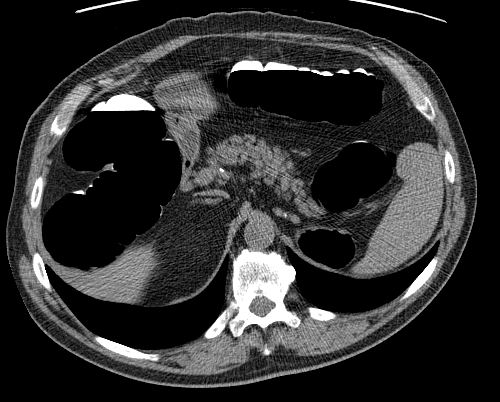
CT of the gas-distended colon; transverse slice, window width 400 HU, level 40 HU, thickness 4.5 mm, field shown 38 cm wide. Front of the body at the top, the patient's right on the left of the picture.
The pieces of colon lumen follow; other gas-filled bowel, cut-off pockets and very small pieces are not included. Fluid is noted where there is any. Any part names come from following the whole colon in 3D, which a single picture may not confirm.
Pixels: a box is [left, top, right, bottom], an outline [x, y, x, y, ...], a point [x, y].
Patient prone (lying on the front): fluid settles along the front wall.
The slice lies about 15 cm above the top of the iliac crests. Colon lumen: 3 pieces.
1. Transverse colon running into the right colic (hepatic) flexure, on the patient's right: outline [118, 95, 137, 97, 153, 108, 164, 126, 159, 140, 172, 142, 177, 148, 179, 179, 169, 199, 157, 204, 160, 210, 152, 224, 138, 233, 130, 229, 133, 236, 126, 243, 116, 240, 114, 243, 121, 248, 110, 253, 108, 261, 96, 265, 63, 262, 45, 243, 47, 215, 69, 195, 85, 197, 104, 172, 119, 171, 114, 160, 96, 169, 77, 168, 66, 159, 64, 143, 97, 105]; 5.1 cm wide; fluid fills about 5%, contrast-tagged, about 1210 HU, up to 14 mm deep, fluid at [93, 95, 153, 112].
2. Transverse colon near the splenic flexure, on the patient's left: [229, 62, 380, 124]; 4.0 cm wide; fluid fills about 10%, contrast-tagged, about 1030 HU, up to 10 mm deep, fluid at [232, 62, 308, 74], [355, 69, 370, 78], [338, 70, 351, 74] and [318, 72, 334, 76].
3. Descending colon, on the patient's left: [314, 143, 390, 209]; 3.9 cm wide.
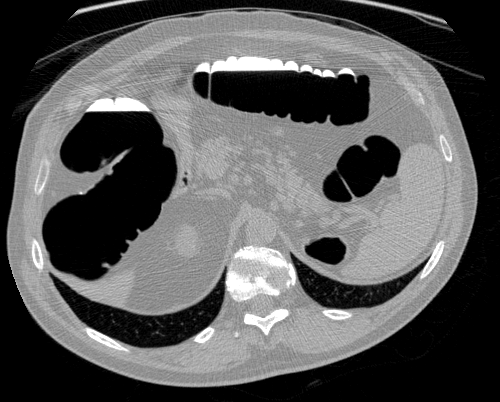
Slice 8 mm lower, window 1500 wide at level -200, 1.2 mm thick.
3 separate pieces of colon lumen.
1. Transverse colon running into the right colic (hepatic) flexure, on the patient's right: outline [118, 98, 136, 100, 148, 109, 161, 130, 161, 144, 174, 155, 176, 172, 152, 224, 142, 230, 137, 227, 136, 236, 124, 240, 128, 245, 119, 253, 118, 260, 113, 264, 103, 261, 100, 266, 105, 272, 88, 279, 55, 267, 43, 238, 43, 224, 54, 206, 71, 196, 85, 195, 105, 176, 110, 176, 113, 167, 132, 149, 125, 148, 110, 161, 110, 156, 102, 157, 92, 171, 76, 171, 61, 158, 63, 142, 87, 109, 98, 100]; 5.7 cm wide; 5% of it is fluid, tagged (1140 HU), up to 12 mm deep, fluid at [87, 98, 148, 112].
2. Transverse colon near the splenic flexure, across the midline: [193, 56, 368, 124]; 4.3 cm wide; fluid fills about 20%, contrast-tagged, about 930 HU, fluid at [197, 56, 354, 78].
3. Descending colon, on the patient's left: outline [371, 136, 385, 138, 398, 149, 395, 173, 389, 176, 382, 174, 372, 188, 360, 196, 353, 193, 339, 173, 338, 177, 350, 199, 330, 199, 324, 191, 326, 178, 333, 171, 339, 173, 339, 159, 350, 147, 359, 146, 366, 152, 368, 147, 365, 140]; 2.9 cm wide.
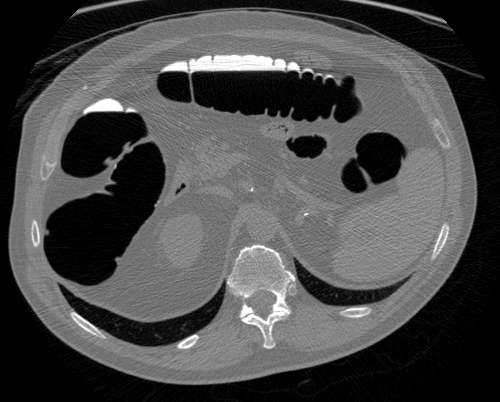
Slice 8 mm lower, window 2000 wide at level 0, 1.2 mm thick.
Colon lumen: 4 pieces.
1. Stretch from the transverse colon to the ascending colon, on the patient's right: outline [146, 143, 157, 147, 164, 166, 162, 187, 151, 213, 123, 252, 114, 257, 115, 267, 108, 277, 94, 284, 82, 284, 62, 276, 52, 267, 44, 249, 45, 236, 50, 233, 50, 215, 77, 199, 94, 194, 112, 196, 113, 192, 105, 188, 117, 184, 111, 178, 117, 164, 136, 146]; 5.5 cm wide.
2. Transverse colon, on the patient's right: outline [108, 98, 124, 108, 135, 109, 143, 121, 145, 135, 131, 144, 130, 140, 126, 141, 114, 158, 107, 156, 102, 161, 105, 167, 95, 174, 76, 176, 66, 172, 61, 160, 68, 134, 87, 107]; 3.9 cm wide; about 10% fluid, tagged bright, near 1090 HU, fluid at [83, 98, 136, 116].
3. Transverse colon, across the midline: [158, 54, 357, 121]; 4.4 cm wide; fluid fills about 25%, contrast-tagged, about 1000 HU, up to 16 mm deep, fluid at [162, 54, 311, 74].
4. Descending colon, on the patient's left: outline [373, 133, 385, 133, 396, 138, 403, 147, 404, 155, 400, 155, 399, 167, 395, 175, 379, 182, 372, 181, 369, 173, 357, 162, 355, 164, 365, 182, 365, 188, 356, 192, 347, 188, 343, 182, 344, 168, 353, 159, 357, 160, 359, 154, 356, 147, 361, 138]; 3.2 cm wide.